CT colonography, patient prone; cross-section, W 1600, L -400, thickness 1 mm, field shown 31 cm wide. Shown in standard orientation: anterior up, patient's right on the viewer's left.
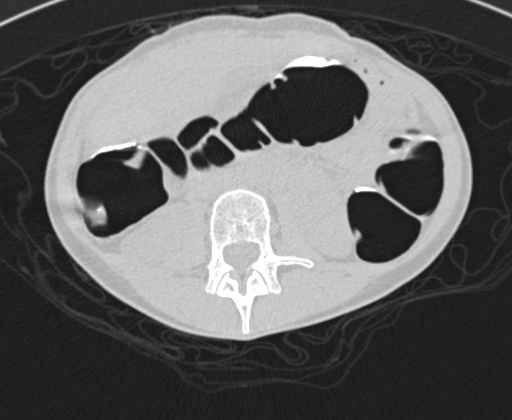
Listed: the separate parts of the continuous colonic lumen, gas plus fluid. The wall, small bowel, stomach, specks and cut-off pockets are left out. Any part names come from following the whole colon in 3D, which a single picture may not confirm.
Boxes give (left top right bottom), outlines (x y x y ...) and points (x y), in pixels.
Height: about 6 cm above the top of the iliac crests. The open lumen of the colon shows in 5 places.
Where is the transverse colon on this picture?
Transverse colon running into the right colic (hepatic) flexure, near the midline, outline (211 136 218 139 232 153 233 157 222 164 216 164 208 160 206 166 201 167 195 165 191 158 193 154 202 153 205 145 207 144 207 140), 1.3 cm wide, gas-filled, no fluid; on the patient's left, outline (330 66 342 66 354 73 367 92 360 117 354 115 346 131 303 145 293 137 289 142 276 139 252 117 251 121 269 140 264 143 258 139 260 147 252 149 236 147 221 131 224 124 248 107 261 88 268 84 274 90 277 79 286 82 285 70), 4.4 cm wide, gas-filled; some tagged residue lies along the wall; on the patient's left, outline (419 136 432 138 431 141 439 148 442 162 442 187 436 205 430 212 419 214 390 195 380 177 376 179 377 170 381 166 412 159 417 148 429 141 428 138 416 138), 3.0 cm wide, filled with gas.
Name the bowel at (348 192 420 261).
Descending colon, 3.0 cm wide, gas, with bright residue at its wall.
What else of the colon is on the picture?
Ascending colon near the right colic (hepatic) flexure, on the patient's right, outline (124 150 135 150 129 158 121 160 124 166 135 170 141 168 147 154 155 160 167 198 119 231 96 235 86 221 91 228 104 226 107 211 102 202 86 200 80 195 78 172 82 164 99 154), 3.1 cm wide, gas, with bright residue at its wall.